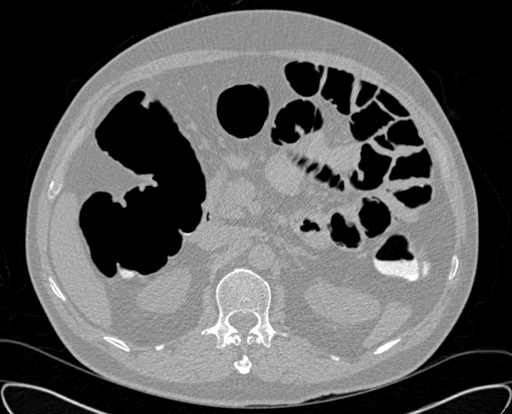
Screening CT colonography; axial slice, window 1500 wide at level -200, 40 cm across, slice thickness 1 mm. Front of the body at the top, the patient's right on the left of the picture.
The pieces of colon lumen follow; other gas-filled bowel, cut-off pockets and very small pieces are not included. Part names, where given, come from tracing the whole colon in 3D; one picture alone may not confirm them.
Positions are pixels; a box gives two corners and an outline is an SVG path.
Patient supine: fluid settles along the back wall.
The slice lies about 12 cm above the top of the iliac crests. 3 separate pieces of colon lumen.
1. Transverse colon running into the hepatic flexure, on the patient's right: outline M136 91L143 92L139 104L145 109L158 102L189 143L203 175L205 195L199 204L198 223L191 231L177 229L180 246L166 256L162 266L146 274L124 277L123 267L116 261L114 274L107 276L92 258L80 226V212L97 192L109 194L113 203L125 208L127 192L136 187L143 192L147 186H158L152 172L137 173L125 166L102 149L96 137L97 128L111 110Z; 5.1 cm wide; a little fluid, contrast-tagged, about 350 HU, up to 8 mm deep, fluid at x1=121 y1=268 x2=138 y2=277.
2. Transverse colon, near the midline: x1=217 y1=85 x2=268 y2=137; 3.8 cm wide; filled with gas.
3. Descending colon, on the patient's left: x1=375 y1=235 x2=415 y2=280; 2.5 cm wide; fluid fills about 55%, contrast-tagged, about 420 HU, up to 19 mm deep, fluid at x1=375 y1=257 x2=415 y2=280.
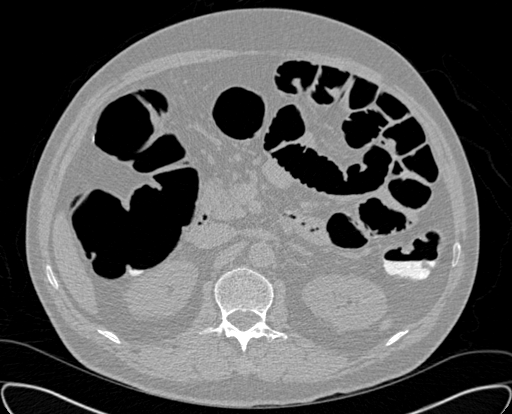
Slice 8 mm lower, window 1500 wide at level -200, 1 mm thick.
The open lumen of the colon shows in 5 places.
1. Stretch from the transverse colon to the ascending colon, on the patient's right: outline M185 168L196 171L197 192L189 222L180 227L172 249L141 273L131 274V265L126 263L124 272L117 277L98 274L92 263L96 252L90 251L87 257L74 228L75 211L91 192L100 190L119 200L128 212L136 190L144 185L162 190L154 176Z; 4.6 cm wide; a little fluid, contrast-tagged, about 400 HU, up to 7 mm deep, fluid at x1=130 y1=267 x2=144 y2=275.
2. Transverse colon, on the patient's right: outline M129 94L147 110L152 126V132L136 152L146 150L164 135H172L184 151L182 157L149 171H139L133 166L134 159H120L95 143L102 112L109 104Z; 4.0 cm wide; gas-filled, no fluid.
3. Transverse colon, on the patient's right: outline M145 90H153L162 95L166 102V110L160 107L157 111L149 101L139 93H136L139 91L144 92Z; 1.1 cm wide; no fluid.
4. Transverse colon, near the midline: x1=213 y1=87 x2=263 y2=138; 3.7 cm wide; gas-filled, no fluid.
5. Descending colon, on the patient's left: outline M431 232L436 234L438 238L435 247V262L427 276L413 279L391 274L387 271L384 263L386 253L400 248L401 254L409 255L415 249L413 244L415 240L418 239L427 243L430 240L426 235Z; 2.1 cm wide; 55% of it is fluid, contrast-tagged, about 430 HU, up to 17 mm deep, fluid at x1=384 y1=258 x2=435 y2=279.
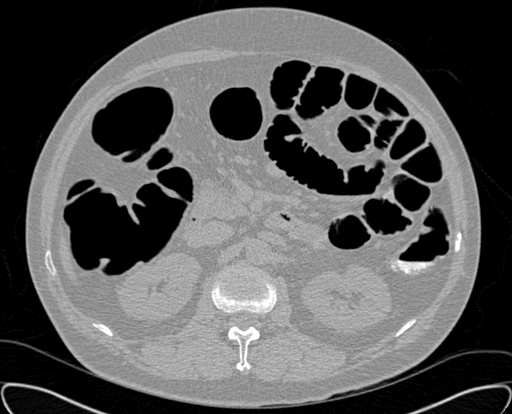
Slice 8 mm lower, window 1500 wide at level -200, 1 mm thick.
7 separate pieces of colon lumen.
1. Hepatic flexure running into the ascending colon, on the patient's right: outline M151 183L186 205L165 244L148 260L140 259L120 273L104 271L111 261L108 257H100L95 267H82L72 250L65 208L99 188L100 193L111 194L118 207L125 206L132 221L139 225L133 204L146 206L137 193Z; 4.5 cm wide; gas only.
2. Ascending colon near the hepatic flexure, on the patient's right: x1=68 y1=180 x2=93 y2=198; 0.7 cm wide; gas-filled, no fluid.
3. Transverse colon, on the patient's right: x1=92 y1=87 x2=172 y2=161; 4.5 cm wide; gas-filled, no fluid.
4. Transverse colon, on the patient's right: x1=148 y1=149 x2=171 y2=168; 1.2 cm wide; gas-filled, no fluid.
5. Transverse colon near the hepatic flexure, on the patient's right: outline M175 167L185 170L191 179L192 187L190 201L181 196L174 189L164 185L159 181L157 175L161 171Z; 1.8 cm wide; no fluid.
6. Transverse colon, near the midline: x1=210 y1=88 x2=261 y2=139; 3.9 cm wide; gas only.
7. Descending colon, on the patient's left: outline M434 209L441 214L446 225L447 233L444 235V239L447 242V250L442 254H436L432 258L431 264L418 270L405 272L399 269L398 261L400 256L413 243L417 242L421 235H425L434 229L424 223L426 218L434 212Z; 2.1 cm wide; 20% of it is fluid, tagged bright, near 400 HU, up to 11 mm deep, fluid at x1=398 y1=259 x2=432 y2=272.